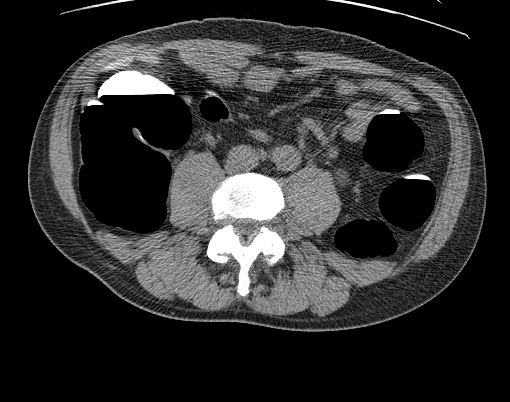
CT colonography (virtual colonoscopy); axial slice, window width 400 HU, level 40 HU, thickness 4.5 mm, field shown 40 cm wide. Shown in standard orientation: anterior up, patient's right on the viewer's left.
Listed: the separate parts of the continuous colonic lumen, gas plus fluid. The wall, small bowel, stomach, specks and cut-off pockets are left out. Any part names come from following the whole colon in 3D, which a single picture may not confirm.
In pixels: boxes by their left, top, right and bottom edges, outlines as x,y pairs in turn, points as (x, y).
Position: prone (lying on the front), as the fluid layers on the front side.
Height: about 1 cm above the iliac crests. The open lumen of the colon shows in 4 places.
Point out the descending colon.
On the patient's left, (l=345, t=221, r=393, b=255), 2.1 cm wide, no fluid.
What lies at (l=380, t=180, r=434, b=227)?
Transverse colon, 3.5 cm wide, gas, with bright residue at its wall.
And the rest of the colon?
Cecum near the ascending colon, on the patient's right, (l=80, t=71, r=189, b=231), 6.2 cm wide, about 10% fluid, tagged bright, near 990 HU, up to 21 mm deep, fluid at (l=99, t=71, r=172, b=97) and (l=88, t=101, r=99, b=106).
Transverse colon, on the patient's left, (l=364, t=115, r=422, b=167), 3.1 cm wide, gas, with bright residue at its wall.
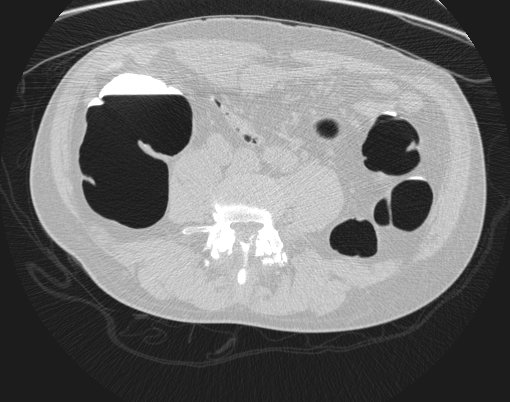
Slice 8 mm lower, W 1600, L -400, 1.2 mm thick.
6 separate pieces of colon lumen.
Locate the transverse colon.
On the patient's left, (l=362, t=115, r=419, b=174), 3.2 cm wide, gas-filled; some tagged residue lies along the wall; on the patient's left, (l=374, t=200, r=388, b=224), 1.1 cm wide, filled with gas; on the patient's left, (l=391, t=180, r=432, b=230), 3.1 cm wide, gas-filled; some tagged residue lies along the wall.
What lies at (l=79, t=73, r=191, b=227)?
Cecum near the ascending colon, 5.6 cm wide, fluid fills about 10%, tagged bright, near 1000 HU, fluid at outline (126,73,149,76,162,82,167,87,176,89,181,95,107,95,99,98,101,105,89,107,89,103,101,93,107,84,115,77).
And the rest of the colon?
Sigmoid colon, on the patient's left, (l=318, t=121, r=336, b=136), 1.1 cm wide, filled with gas.
Descending colon near the sigmoid colon, on the patient's left, (l=330, t=220, r=376, b=256), 2.6 cm wide, gas-filled, no fluid.
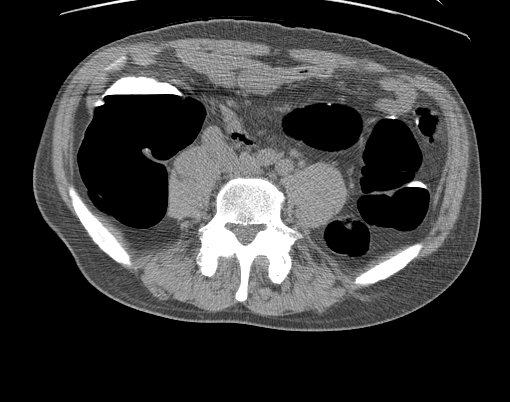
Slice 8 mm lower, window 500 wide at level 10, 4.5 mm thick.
Colon lumen: 6 pieces.
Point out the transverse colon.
On the patient's left, (l=358, t=188, r=427, b=229), 2.7 cm wide, gas-filled; some tagged residue lies along the wall; on the patient's left, (l=361, t=120, r=420, b=191), 3.5 cm wide, gas only.
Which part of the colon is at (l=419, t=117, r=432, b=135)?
Sigmoid colon, 1.0 cm wide, gas-filled, no fluid.
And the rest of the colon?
Cecum near the ascending colon, on the patient's right, outline (125,78,167,84,178,92,183,105,190,100,203,111,194,138,169,157,157,157,149,146,139,149,146,160,162,166,166,174,164,213,155,223,142,227,123,222,94,202,91,195,105,203,106,200,100,191,85,183,78,161,99,102,105,105,107,91), 5.3 cm wide, 10% of it is fluid, tagged (970 HU), up to 15 mm deep, fluid at (l=106, t=78, r=178, b=96).
Sigmoid colon, on the patient's left, (l=287, t=106, r=358, b=149), 3.3 cm wide, filled with gas.
Descending colon near the sigmoid colon, on the patient's left, (l=326, t=222, r=367, b=254), 1.7 cm wide, gas-filled, no fluid.